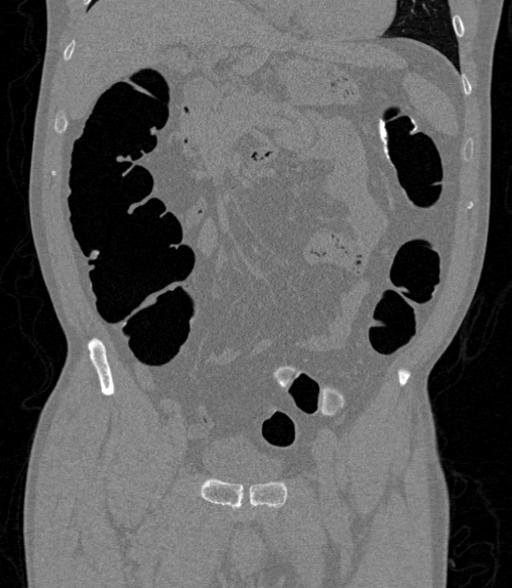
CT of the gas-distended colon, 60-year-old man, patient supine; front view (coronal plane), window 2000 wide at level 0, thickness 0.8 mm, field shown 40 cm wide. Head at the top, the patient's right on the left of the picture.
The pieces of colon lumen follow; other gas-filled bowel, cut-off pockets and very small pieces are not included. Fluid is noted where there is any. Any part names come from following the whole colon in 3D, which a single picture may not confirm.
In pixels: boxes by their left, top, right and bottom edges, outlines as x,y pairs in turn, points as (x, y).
9 separate pieces of colon lumen.
1. Ascending colon near the cecum, on the patient's right: outline (143,70,164,80,167,116,160,128,148,130,156,139,150,151,141,149,136,159,115,157,131,163,122,177,136,165,152,179,150,192,126,212,159,200,165,209,158,216,171,213,181,229,180,241,168,247,187,246,193,263,184,279,149,293,122,319,108,322,97,308,90,277,95,265,89,261,100,251,84,254,70,219,72,153,98,99,114,84,157,98,131,79); 5.7 cm wide.
2. Cecum, on the patient's right: outline (177,287,185,292,192,303,186,338,168,361,147,364,136,357,129,345,130,336,123,328,137,312); 4.2 cm wide.
3. Sigmoid colon, near the midline: (l=262, t=412, r=294, b=446); 2.3 cm wide.
4. Sigmoid colon, on the patient's left: (l=289, t=374, r=318, b=413); 2.0 cm wide; gas, with bright residue at its wall.
5. Sigmoid colon, on the patient's left: (l=319, t=389, r=343, b=414); 1.7 cm wide; filled with fluid, contrast-tagged, about 280 HU.
6. Sigmoid-descending junction, on the patient's left: (l=369, t=290, r=414, b=353); 2.4 cm wide.
7. Descending colon near the splenic flexure, on the patient's left: (l=385, t=109, r=397, b=119); 0.6 cm wide.
8. Descending colon, on the patient's left: outline (404,116,413,126,408,134,421,132,426,135,439,157,441,178,430,184,439,184,440,191,436,200,427,206,417,205,410,199,389,154,386,123); 3.5 cm wide; gas-filled; some tagged residue lies along the wall.
9. Descending colon, on the patient's left: (l=390, t=240, r=438, b=302); 3.5 cm wide.